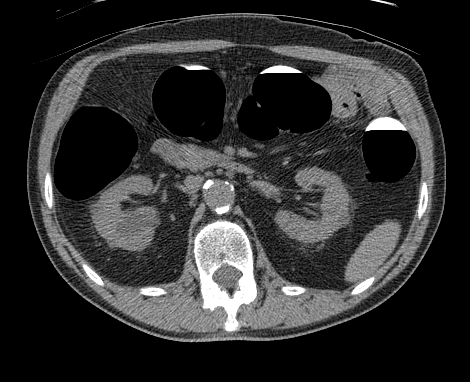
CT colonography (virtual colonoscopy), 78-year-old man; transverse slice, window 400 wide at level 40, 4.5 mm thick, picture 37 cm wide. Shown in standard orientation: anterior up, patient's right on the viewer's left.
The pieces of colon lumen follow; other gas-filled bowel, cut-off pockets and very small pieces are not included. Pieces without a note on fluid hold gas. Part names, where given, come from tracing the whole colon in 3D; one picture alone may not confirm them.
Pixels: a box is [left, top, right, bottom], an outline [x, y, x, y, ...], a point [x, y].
Patient prone (lying on the front): fluid settles along the front wall.
Level: about 10 cm above the iliac crests. 5 separate pieces of colon lumen.
1. Loop of colon, on the patient's right: [55, 108, 136, 198]; 5.0 cm wide.
2. Loop of colon, on the patient's right: [154, 65, 224, 137]; 4.6 cm wide; under 5% fluid, tagged bright, near 470 HU, up to 5 mm deep, fluid at [184, 65, 207, 70].
3. Loop of colon, near the midline: outline [249, 100, 253, 102, 254, 107, 257, 110, 262, 112, 275, 129, 275, 132, 271, 136, 265, 138, 254, 137, 246, 132, 243, 128, 241, 124, 241, 112, 243, 105]; 1.9 cm wide.
4. Loop of colon, on the patient's left: [254, 66, 330, 131]; 4.0 cm wide; about 5% fluid, contrast-tagged, about 710 HU, up to 7 mm deep, fluid at [261, 66, 299, 74].
5. Loop of colon, on the patient's left: [363, 118, 414, 179]; 3.8 cm wide; fluid fills about 15%, tagged bright, near 760 HU, up to 11 mm deep, fluid at [367, 118, 405, 131].